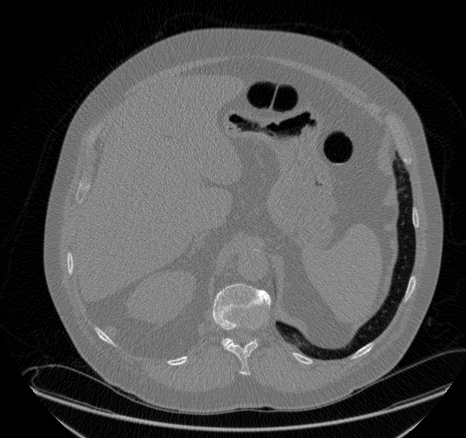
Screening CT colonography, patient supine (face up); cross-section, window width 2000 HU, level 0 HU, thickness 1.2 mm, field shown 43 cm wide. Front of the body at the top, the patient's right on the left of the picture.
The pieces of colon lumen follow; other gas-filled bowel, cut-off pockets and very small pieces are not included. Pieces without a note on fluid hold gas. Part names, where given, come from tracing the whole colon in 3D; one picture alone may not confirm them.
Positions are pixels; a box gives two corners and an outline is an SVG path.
The slice lies about 13 cm above the top of the iliac crests. 3 separate pieces of colon lumen.
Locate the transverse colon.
Near the midline, x1=248 y1=83 x2=274 y2=107, 2.0 cm wide; on the patient's left, x1=274 y1=87 x2=296 y2=110, 1.9 cm wide.
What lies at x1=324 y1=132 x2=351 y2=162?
Left colic (splenic) flexure, 2.4 cm wide.